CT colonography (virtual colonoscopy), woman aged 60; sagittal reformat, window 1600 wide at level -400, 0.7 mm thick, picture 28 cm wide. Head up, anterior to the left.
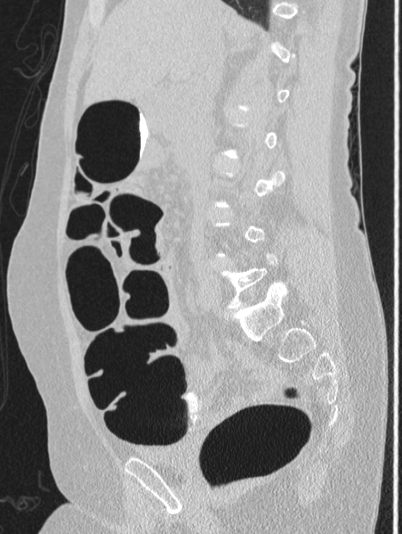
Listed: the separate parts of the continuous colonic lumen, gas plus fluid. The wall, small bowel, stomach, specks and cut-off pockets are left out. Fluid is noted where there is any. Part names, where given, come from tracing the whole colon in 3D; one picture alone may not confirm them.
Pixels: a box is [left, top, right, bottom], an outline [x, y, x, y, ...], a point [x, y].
Position: supine (face up), as the fluid layers on the posterior side.
The plane lies 2 cm right of the midline. Colon lumen: 7 pieces.
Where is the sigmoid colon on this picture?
[67, 204, 104, 238], 2.0 cm wide; outline [122, 195, 146, 200, 162, 212, 153, 227, 155, 235, 153, 245, 158, 257, 154, 262, 141, 263, 133, 259, 130, 254, 131, 240, 138, 237, 141, 231, 138, 228, 124, 230, 112, 219, 110, 214, 112, 200], 2.4 cm wide; [123, 271, 168, 318], 2.6 cm wide.
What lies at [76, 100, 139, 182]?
Hepatic flexure, 4.3 cm wide, gas-filled; some tagged residue lies along the wall.
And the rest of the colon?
Transverse colon, [66, 246, 118, 330], 3.3 cm wide.
Cecum, [85, 323, 198, 444], 4.4 cm wide, under 5% fluid, tagged bright, near 320 HU, up to 11 mm deep, fluid at [184, 397, 198, 429].
Rectum, [200, 405, 310, 484], 4.8 cm wide.